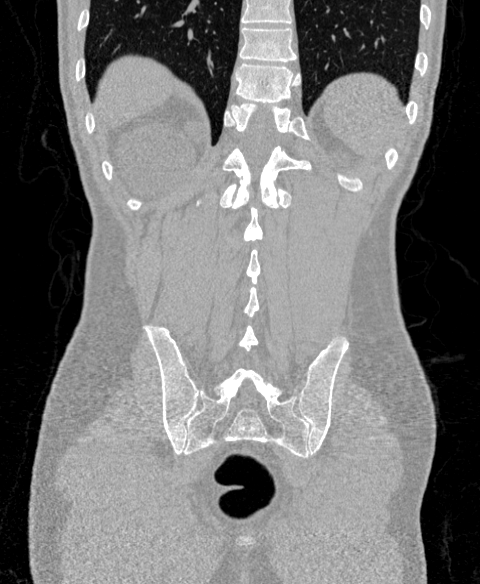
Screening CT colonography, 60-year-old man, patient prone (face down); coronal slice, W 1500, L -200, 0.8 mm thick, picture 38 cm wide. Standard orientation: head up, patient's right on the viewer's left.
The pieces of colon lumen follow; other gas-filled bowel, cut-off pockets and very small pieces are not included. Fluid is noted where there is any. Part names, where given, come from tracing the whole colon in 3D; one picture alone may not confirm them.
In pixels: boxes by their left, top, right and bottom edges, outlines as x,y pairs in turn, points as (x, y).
The open lumen of the colon shows in one place.
1. Rectum, near the midline: (l=215, t=456, r=273, b=517); 2.3 cm wide.